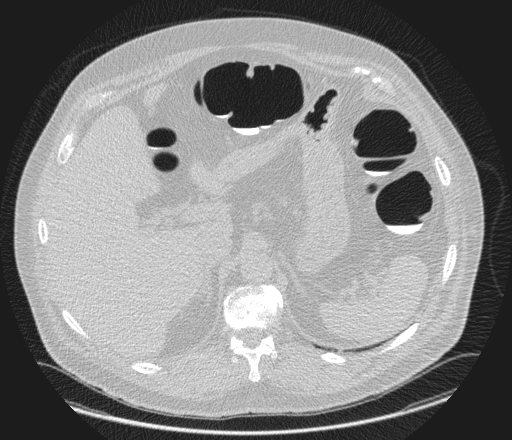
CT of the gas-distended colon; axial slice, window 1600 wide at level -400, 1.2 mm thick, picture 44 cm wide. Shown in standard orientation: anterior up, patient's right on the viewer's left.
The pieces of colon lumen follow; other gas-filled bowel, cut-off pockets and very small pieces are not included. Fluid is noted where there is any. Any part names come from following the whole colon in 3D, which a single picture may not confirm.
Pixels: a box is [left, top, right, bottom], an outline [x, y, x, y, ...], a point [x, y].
Position: supine (face up), as the fluid layers on the posterior side.
Height: about 16 cm above the iliac crests. 7 separate pieces of colon lumen.
1. Colon, on the patient's right: [147, 129, 175, 146]; 1.5 cm wide.
2. Colon, on the patient's right: [154, 153, 176, 170]; 1.3 cm wide.
3. Colon, on the patient's right: [194, 82, 200, 103]; 0.5 cm wide.
4. Colon, across the midline: [203, 62, 302, 134]; 4.2 cm wide; about 5% fluid, tagged bright, near 960 HU, up to 9 mm deep, fluid at [234, 125, 267, 134].
5. Colon, on the patient's left: [354, 110, 415, 156]; 3.9 cm wide.
6. Colon, on the patient's left: [364, 160, 403, 170]; 0.8 cm wide; gas-filled; some tagged residue lies along the wall.
7. Colon, on the patient's left: [376, 171, 431, 234]; 3.5 cm wide; about 10% fluid, contrast-tagged, about 860 HU, up to 10 mm deep, fluid at [387, 223, 420, 234].
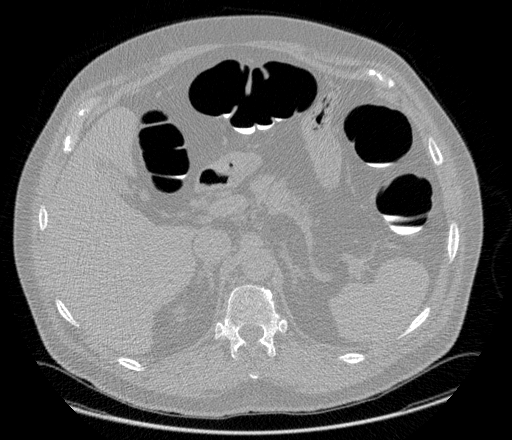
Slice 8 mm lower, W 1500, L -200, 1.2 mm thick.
Colon lumen: 6 pieces.
1. Colon, on the patient's right: [139, 124, 188, 174]; 2.9 cm wide.
2. Colon, on the patient's right: outline [153, 111, 160, 113, 161, 112, 166, 118, 163, 120, 153, 122, 144, 122, 142, 119, 143, 116, 148, 112]; 1.0 cm wide.
3. Colon, on the patient's right: outline [153, 176, 179, 180, 181, 182, 181, 185, 177, 189, 168, 192, 156, 186, 156, 183, 153, 180]; 1.2 cm wide; gas, with bright residue at its wall.
4. Colon, across the midline: outline [227, 60, 237, 62, 243, 73, 247, 67, 246, 96, 252, 92, 253, 70, 258, 68, 266, 80, 270, 73, 264, 65, 278, 62, 308, 72, 315, 81, 314, 98, 305, 109, 298, 111, 296, 107, 288, 117, 271, 115, 268, 128, 241, 133, 231, 123, 237, 104, 229, 112, 212, 115, 196, 109, 189, 97, 197, 76]; 3.9 cm wide; about 5% fluid, contrast-tagged, about 940 HU, up to 9 mm deep, fluid at [235, 123, 270, 133].
5. Colon, on the patient's left: [344, 105, 411, 162]; 4.6 cm wide; gas-filled; some tagged residue lies along the wall.
6. Colon, on the patient's left: [376, 174, 431, 234]; 3.4 cm wide; about 15% fluid, tagged (800 HU), fluid at [382, 213, 420, 234].
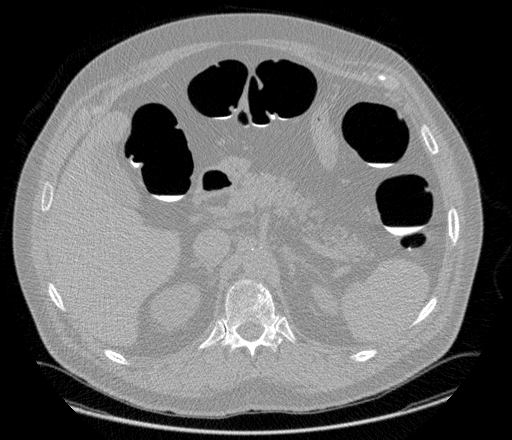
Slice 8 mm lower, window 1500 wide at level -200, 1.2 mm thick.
Colon lumen: 7 pieces.
1. Colon, on the patient's right: [125, 103, 192, 201]; 4.2 cm wide; about 5% fluid, tagged bright, near 820 HU, up to 7 mm deep, fluid at [132, 161, 140, 166] and [153, 194, 182, 201].
2. Colon, on the patient's right: [188, 60, 247, 116]; 3.7 cm wide; gas-filled; some tagged residue lies along the wall.
3. Colon, near the midline: [239, 113, 247, 123]; 0.6 cm wide.
4. Colon, on the patient's left: [249, 60, 316, 126]; 4.3 cm wide; gas-filled; some tagged residue lies along the wall.
5. Colon, on the patient's left: [342, 102, 408, 162]; 4.5 cm wide; gas-filled; some tagged residue lies along the wall.
6. Colon, on the patient's left: [376, 175, 432, 235]; 4.2 cm wide; fluid fills about 10%, tagged bright, near 840 HU, up to 9 mm deep, fluid at [386, 225, 419, 235].
7. Colon, on the patient's left: outline [416, 234, 422, 234, 424, 237, 424, 241, 420, 245, 414, 246, 414, 244, 410, 243, 409, 249, 408, 246, 406, 247, 401, 243, 403, 238]; 1.0 cm wide.